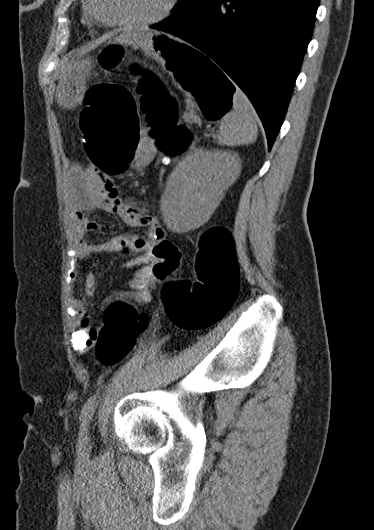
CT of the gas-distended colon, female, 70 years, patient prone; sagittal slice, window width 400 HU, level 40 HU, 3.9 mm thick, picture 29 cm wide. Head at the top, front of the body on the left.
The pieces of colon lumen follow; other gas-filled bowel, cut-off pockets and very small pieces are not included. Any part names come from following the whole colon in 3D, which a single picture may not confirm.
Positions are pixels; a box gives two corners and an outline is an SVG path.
The plane lies 6 cm left of the midline. The open lumen of the colon shows in 5 places.
| Part | Place | Width | Content |
| --- | --- | --- | --- |
| transverse colon near the splenic flexure | x1=80 y1=85 x2=138 y2=165 | 3.9 cm | gas only |
| sigmoid colon | outline M117 304L131 308L135 313L137 324L141 321L142 314L146 316L147 320L145 326L135 337L132 346L121 357L108 362L100 357L98 343L101 330L106 324L105 315L108 309Z | 2.6 cm | gas-filled, no fluid |
| splenic flexure | x1=101 y1=47 x2=119 y2=66 | 1.1 cm | gas-filled, no fluid |
| descending colon near the splenic flexure | outline M147 79H151L159 86L170 103L173 126L184 130L188 137L179 146L173 148L164 146L159 142L160 138L153 133L156 127L151 123L150 113L145 111L143 106V96L146 92L140 90L141 84Z | 1.9 cm | filled with gas |
| descending colon near the sigmoid colon | outline M216 228L227 231L232 240L238 272L235 297L213 322L194 328L182 326L168 313L166 289L185 282L191 295L195 283L207 284L198 277L196 263L202 238Z | 3.1 cm | gas-filled, no fluid |